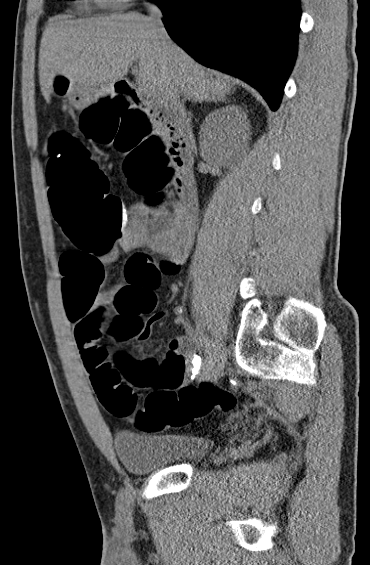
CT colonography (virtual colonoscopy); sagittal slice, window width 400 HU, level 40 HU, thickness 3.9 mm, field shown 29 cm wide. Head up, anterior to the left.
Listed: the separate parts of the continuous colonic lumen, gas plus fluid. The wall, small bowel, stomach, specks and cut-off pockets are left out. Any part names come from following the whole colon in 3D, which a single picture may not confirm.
Pixels: a box is [left, top, right, bottom], an outline [x, y, x, y, ...], a point [x, y].
The fluid lies against the back wall of the bowel, so the patient is supine (lying on the back).
The plane lies 4 cm right of the midline. Colon lumen: 7 pieces.
| Part | Place | Width | Content |
| --- | --- | --- | --- |
| transverse colon | outline [61, 135, 78, 144, 106, 179, 107, 190, 101, 193, 100, 200, 103, 202, 110, 195, 125, 203, 127, 225, 119, 227, 102, 252, 103, 248, 80, 248, 53, 213, 49, 189, 65, 181, 49, 183, 47, 169, 50, 159, 62, 156, 63, 149, 52, 153, 52, 141] | 3.9 cm | under 5% fluid, near 130 HU, up to 7 mm deep, fluid at [119, 198, 127, 226] |
| right colic (hepatic) flexure | outline [118, 100, 124, 106, 125, 112, 137, 113, 144, 119, 147, 130, 134, 145, 127, 149, 115, 144, 123, 120, 122, 112, 117, 113, 116, 129, 111, 139, 107, 141, 87, 134, 82, 128, 81, 118, 85, 112, 93, 107, 112, 104] | 2.5 cm | gas only |
| cecum | [114, 318, 139, 338] | 1.5 cm | no fluid |
| sigmoid colon | [121, 358, 155, 385] | 1.7 cm | gas only |
| ascending colon near the right colic (hepatic) flexure | [125, 139, 167, 192] | 3.0 cm | filled with gas |
| sigmoid colon | outline [203, 386, 228, 394, 233, 402, 226, 406, 219, 402, 215, 403, 205, 413, 181, 424, 165, 423, 161, 428, 151, 430, 139, 425, 139, 417, 146, 413, 146, 400, 149, 395, 171, 392, 174, 393, 175, 400, 180, 402, 181, 390, 187, 388, 199, 390] | 2.5 cm | no fluid |
| loop of colon | [141, 314, 160, 338] | 0.4 cm | gas only |